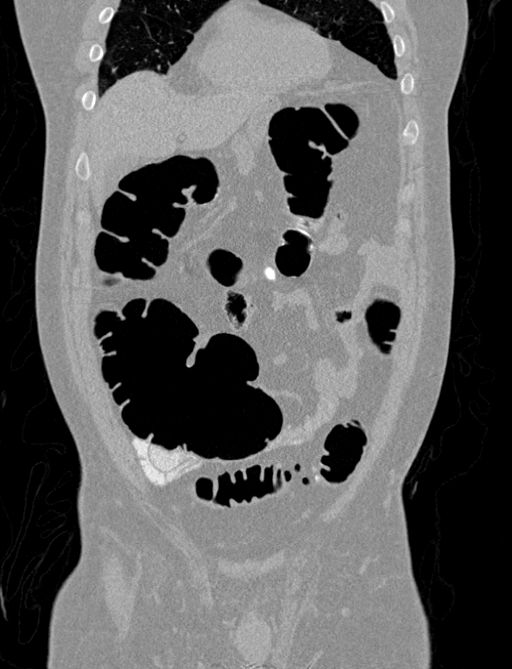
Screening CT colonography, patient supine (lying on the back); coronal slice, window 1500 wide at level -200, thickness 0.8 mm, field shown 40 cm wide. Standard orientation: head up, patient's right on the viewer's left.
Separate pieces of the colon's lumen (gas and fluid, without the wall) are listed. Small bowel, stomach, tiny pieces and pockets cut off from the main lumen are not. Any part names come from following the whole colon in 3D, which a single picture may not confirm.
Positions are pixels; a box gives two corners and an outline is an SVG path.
10 separate pieces of colon lumen.
Right colic (hepatic) flexure running into the ascending colon, on the patient's right, at outline M175 156L203 158L211 163L217 178L213 197L198 203L192 196L197 188L195 183L180 190L186 202L171 203L184 211L176 232L167 236L157 227L150 231L166 240L165 260L157 265L140 257L154 270L150 278L126 277L120 270L111 273L100 268L95 255L100 233L121 243L130 241L102 225L106 201L118 192L134 202L137 196L119 188L120 181L132 172Z: 3.4 cm wide, no fluid. Cecum near the ascending colon, on the patient's right, at outline M135 299L145 301L143 319L151 302L162 299L192 322L197 334L187 368L217 334L234 335L253 350L257 375L245 383L278 407L282 419L273 439L266 436L262 449L226 459L200 455L184 442L169 449L152 442V431L145 437L132 431L122 417L131 400L115 401L113 392L122 382L110 387L102 370L103 358L117 353L105 352L101 344L113 332L98 337L95 327L102 311L124 321L123 309Z: 6.8 cm wide, gas-filled; some tagged residue lies along the wall. Sigmoid colon, on the patient's right, at x1=196 y1=478 x2=212 y2=499: 1.2 cm wide, gas-filled, no fluid. Sigmoid colon, near the midline, at outline M256 465L260 468L258 478L261 483L265 478V469L272 466L271 484L273 490L271 492H267L259 497L253 495L249 501L244 498L241 501H237L230 497L228 499V506L217 502L215 499L219 490V476L226 472L230 482L235 484V473L237 471H240L242 478L246 480L248 477L246 470Z: 1.5 cm wide, gas-filled, no fluid. Transverse colon, near the midline, at x1=264 y1=267 x2=276 y2=280: 0.9 cm wide, filled with fluid, contrast-tagged, about 830 HU. Transverse colon near the splenic flexure, on the patient's left, at outline M287 108L318 109L347 141L344 148L331 154L323 142L307 140L311 149L322 152V160L330 159L326 176L330 185L317 217L291 211L288 199L297 197L287 191L284 177L292 174L279 167L269 142L273 116Z: 3.1 cm wide, gas only. Transverse colon, on the patient's left, at x1=276 y1=231 x2=309 y2=276: 2.5 cm wide, gas, with bright residue at its wall. Sigmoid colon, on the patient's left, at x1=321 y1=424 x2=365 y2=482: 2.6 cm wide, filled with gas. Splenic flexure, on the patient's left, at outline M326 104H334L335 106L336 104H343L345 107H347L354 113L357 118V126L354 133L350 137L343 131L326 110Z: 1.5 cm wide, gas only. Descending colon, on the patient's left, at x1=366 y1=301 x2=399 y2=352: 2.3 cm wide, no fluid.